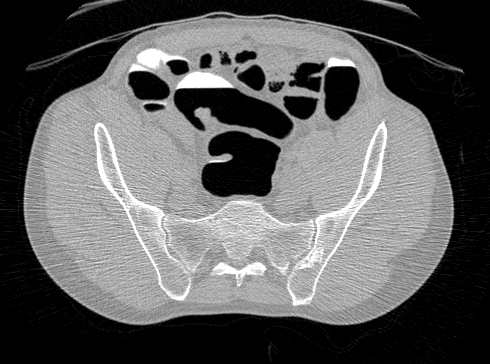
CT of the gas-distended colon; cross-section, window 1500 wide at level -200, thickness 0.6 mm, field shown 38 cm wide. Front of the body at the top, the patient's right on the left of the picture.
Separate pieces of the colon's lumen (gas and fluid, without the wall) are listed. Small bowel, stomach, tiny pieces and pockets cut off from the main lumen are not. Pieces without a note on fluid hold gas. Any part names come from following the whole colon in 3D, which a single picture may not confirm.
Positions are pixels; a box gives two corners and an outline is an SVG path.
The fluid lies against the front wall of the bowel, so the patient is prone (face down).
The slice lies about 8 cm below the iliac crests. 3 separate pieces of colon lumen.
1. Colonic loop, near the midline: outline M193 72L221 77L240 93L270 104L289 119L291 128L283 137H276L253 126L223 122L212 114L208 106L201 105L192 112L203 126L201 129L196 127L174 100L179 83Z; 2.7 cm wide; about 20% fluid, tagged (830 HU), up to 14 mm deep, fluid at x1=177 y1=72 x2=233 y2=89.
2. Colonic loop, near the midline: x1=202 y1=132 x2=279 y2=195; 3.4 cm wide.
3. Colonic loop, on the patient's left: x1=324 y1=58 x2=358 y2=119; 2.6 cm wide; fluid fills about 10%, contrast-tagged, about 900 HU, up to 9 mm deep, fluid at x1=328 y1=58 x2=355 y2=68.